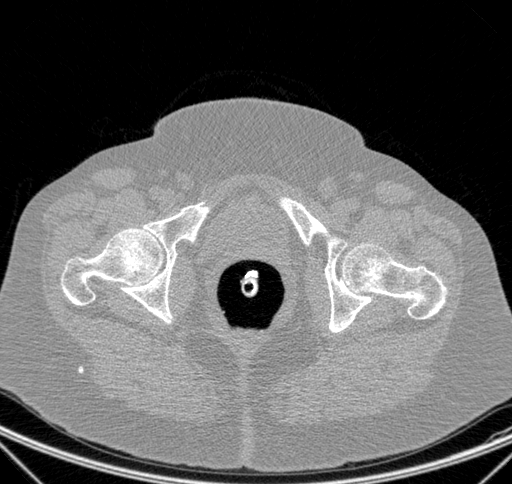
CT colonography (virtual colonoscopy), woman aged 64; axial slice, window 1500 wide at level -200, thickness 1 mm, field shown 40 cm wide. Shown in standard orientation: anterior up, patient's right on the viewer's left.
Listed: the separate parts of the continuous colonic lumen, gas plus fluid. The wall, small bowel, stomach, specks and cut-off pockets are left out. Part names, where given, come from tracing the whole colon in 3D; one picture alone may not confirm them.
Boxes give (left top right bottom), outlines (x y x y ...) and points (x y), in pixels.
The fluid lies against the posterior wall of the bowel, so the patient is supine (lying on the back).
Level: about 14 cm below the top of the iliac crests. One piece of colon lumen.
1. Rectum, near the midline: outline (243 261 256 261 272 267 278 273 283 288 280 304 268 325 253 327 257 332 262 331 254 338 235 330 238 325 229 323 218 296 224 271) (without the non-lumen island at outline (248 265 250 268 254 268 259 271 260 279 259 291 252 298 246 298 240 292 239 289 240 278 238 276 242 276 245 273)); 2.4 cm wide; fluid fills about 5%, untagged (20 HU), fluid at (235 326 261 338).